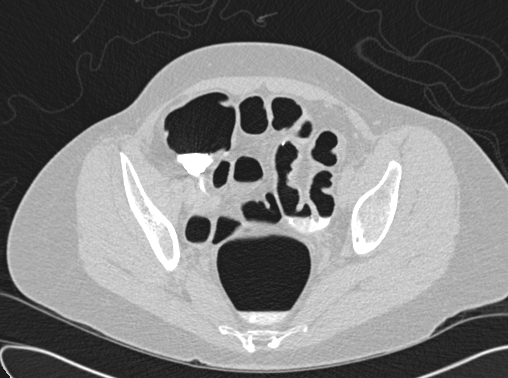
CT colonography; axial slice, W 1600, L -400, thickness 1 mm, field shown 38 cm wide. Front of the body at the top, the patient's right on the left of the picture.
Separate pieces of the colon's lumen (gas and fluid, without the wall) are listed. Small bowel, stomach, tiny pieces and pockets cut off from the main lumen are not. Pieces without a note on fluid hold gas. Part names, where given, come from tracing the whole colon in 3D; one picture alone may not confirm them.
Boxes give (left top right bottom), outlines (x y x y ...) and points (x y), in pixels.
Patient supine (face up): fluid settles along the posterior wall.
The slice lies about 10 cm below the iliac crests. The open lumen of the colon shows in 6 places.
1. Cecum, on the patient's right: (165 93 234 176); 4.1 cm wide; about 15% fluid, tagged bright, near 2410 HU, up to 19 mm deep, fluid at (178 152 212 176).
2. Rectum near the sigmoid colon, near the midline: (217 236 309 323); 5.8 cm wide; fluid fills about 10%, tagged (270 HU), up to 11 mm deep, fluid at (237 309 291 323).
3. Sigmoid colon, near the midline: outline (288 142 295 148 296 156 290 162 290 169 285 174 285 185 297 191 298 200 294 212 300 212 305 204 310 211 309 215 298 215 292 225 289 224 286 218 286 213 280 200 278 192 279 175 276 167 278 149 280 145 282 147); 1.4 cm wide; 10% of it is fluid, tagged (240 HU), up to 8 mm deep, fluid at (286 215 297 225).
4. Sigmoid colon, on the patient's left: (300 122 310 136); 0.7 cm wide.
5. Sigmoid colon, on the patient's left: outline (322 171 328 172 331 175 328 179 330 185 322 186 320 191 332 198 333 206 328 224 323 227 318 227 318 218 320 217 320 214 316 204 310 196 310 190 315 176); 1.2 cm wide; 15% of it is fluid, tagged (610 HU), up to 10 mm deep, fluid at (318 215 330 227).
6. Sigmoid colon, on the patient's left: (312 132 336 165); 1.3 cm wide.